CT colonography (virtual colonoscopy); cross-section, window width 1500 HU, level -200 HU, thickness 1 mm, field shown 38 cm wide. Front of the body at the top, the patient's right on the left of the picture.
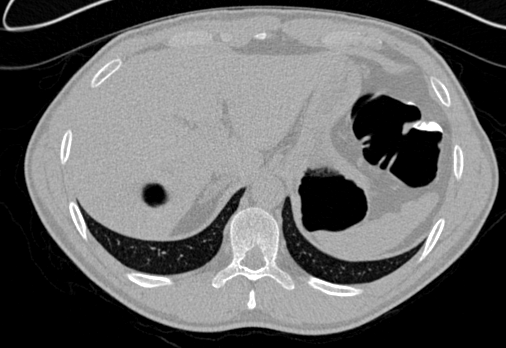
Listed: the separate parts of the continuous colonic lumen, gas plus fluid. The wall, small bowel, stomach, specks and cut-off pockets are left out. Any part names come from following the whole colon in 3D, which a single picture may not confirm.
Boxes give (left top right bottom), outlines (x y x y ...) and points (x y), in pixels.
Position: prone (face down), as the fluid layers on the front side.
The slice lies about 19 cm above the top of the iliac crests. 2 separate pieces of colon lumen.
1. Hepatic flexure, on the patient's right: (144 185 164 204); 1.3 cm wide; filled with gas.
2. Left colic (splenic) flexure, on the patient's left: outline (365 95 370 95 366 102 383 95 418 109 418 119 403 122 402 135 422 122 433 122 441 128 436 143 439 151 435 175 429 182 411 186 395 175 390 168 397 152 384 168 380 166 386 154 375 164 365 158 363 149 370 143 364 143 371 135 358 138 353 129 356 115 352 116 355 103); 3.1 cm wide; about 5% fluid, tagged bright, near 980 HU, up to 9 mm deep, fluid at (414 122 441 133).